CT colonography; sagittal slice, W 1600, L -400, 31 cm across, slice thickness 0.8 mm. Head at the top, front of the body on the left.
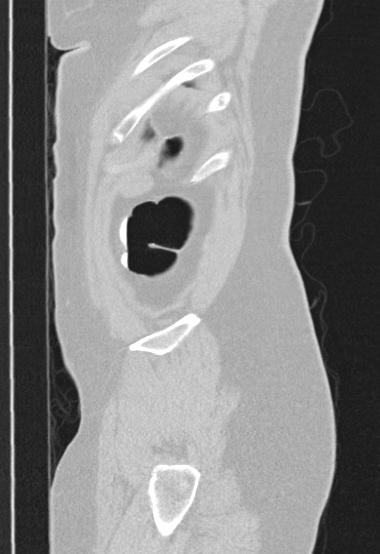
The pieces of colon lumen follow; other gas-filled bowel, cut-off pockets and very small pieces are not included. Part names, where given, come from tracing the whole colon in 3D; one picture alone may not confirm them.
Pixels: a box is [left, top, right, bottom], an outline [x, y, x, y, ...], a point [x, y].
The fluid lies against the front wall of the bowel, so the patient is prone (lying on the front).
The plane lies 14 cm left of the midline. 2 separate pieces of colon lumen.
| Part | Place | Width | Content |
| --- | --- | --- | --- |
| descending colon | [120, 197, 190, 274] | 3.6 cm | 5% of it is fluid, tagged bright, near 710 HU, up to 7 mm deep, fluid at [120, 218, 128, 247] and [121, 252, 128, 267] |
| descending colon | [166, 139, 180, 155] | 1.1 cm | gas only |